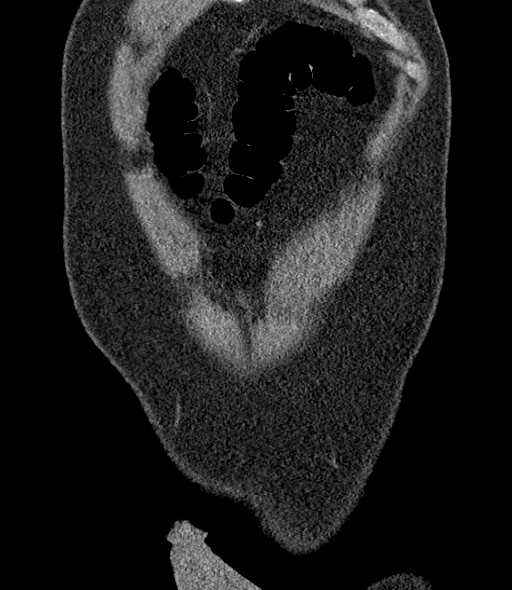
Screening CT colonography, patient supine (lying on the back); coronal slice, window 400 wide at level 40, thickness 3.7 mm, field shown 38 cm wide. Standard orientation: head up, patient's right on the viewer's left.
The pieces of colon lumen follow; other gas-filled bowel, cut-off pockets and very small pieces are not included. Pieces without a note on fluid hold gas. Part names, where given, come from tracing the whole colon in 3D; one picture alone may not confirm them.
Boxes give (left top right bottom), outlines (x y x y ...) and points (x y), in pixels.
4 separate pieces of colon lumen.
| Part | Side | Place | Width |
| --- | --- | --- | --- |
| transverse colon running into the hepatic flexure | on the patient's right | (151 73 203 169) | 2.5 cm |
| transverse colon | on the patient's right | (178 178 198 192) | 1.0 cm |
| transverse colon | on the patient's right | (216 203 228 217) | 0.8 cm |
| transverse colon | near the midline | outline (295 25 344 42 361 64 368 92 359 101 352 98 356 81 341 94 328 91 330 82 321 89 309 60 305 85 297 86 289 69 292 93 280 93 291 101 283 110 293 120 291 131 281 134 289 139 287 146 266 185 251 202 241 203 228 192 228 179 258 180 232 166 233 149 252 146 238 138 244 129 234 122 236 105 249 99 239 93 247 82 242 66 251 53 259 53 260 41 275 41 276 31) | 3.3 cm |